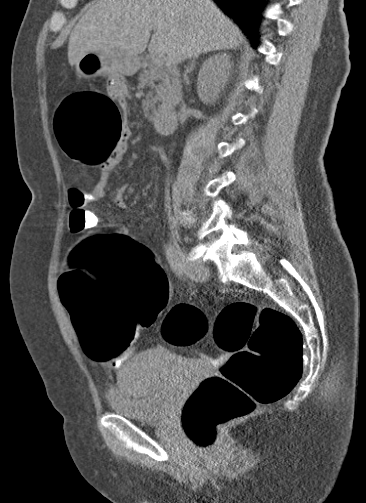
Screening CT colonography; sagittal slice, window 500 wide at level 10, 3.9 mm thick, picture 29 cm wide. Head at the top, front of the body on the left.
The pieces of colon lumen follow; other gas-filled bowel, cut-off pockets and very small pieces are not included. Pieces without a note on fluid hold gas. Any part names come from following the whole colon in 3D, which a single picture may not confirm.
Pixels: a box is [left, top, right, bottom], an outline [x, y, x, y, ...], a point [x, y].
Patient supine (lying on the back): fluid settles along the posterior wall.
The plane lies 2 cm right of the midline. The open lumen of the colon shows in 8 places.
| Part | Place | Width | Content |
| --- | --- | --- | --- |
| colon | [54, 92, 120, 157] | 4.4 cm | gas |
| colon | [58, 235, 167, 349] | 5.0 cm | gas |
| colon | [84, 343, 104, 359] | 0.6 cm | gas |
| colon | [85, 149, 111, 162] | 0.6 cm | gas |
| colon | [162, 304, 205, 344] | 3.0 cm | gas |
| rectum | outline [216, 378, 245, 395, 253, 407, 246, 413, 216, 422, 210, 442, 202, 444, 187, 431, 183, 413, 202, 383] | 3.3 cm | gas |
| colon | [215, 303, 254, 349] | 2.6 cm | gas |
| colon | outline [266, 308, 293, 323, 308, 348, 308, 362, 301, 366, 299, 377, 286, 393, 275, 400, 261, 402, 221, 371, 238, 353, 246, 352, 257, 358, 264, 356, 251, 348, 249, 342, 261, 326, 260, 319] | 3.4 cm | under 5% fluid, up to 6 mm deep, fluid at [301, 342, 308, 365] |